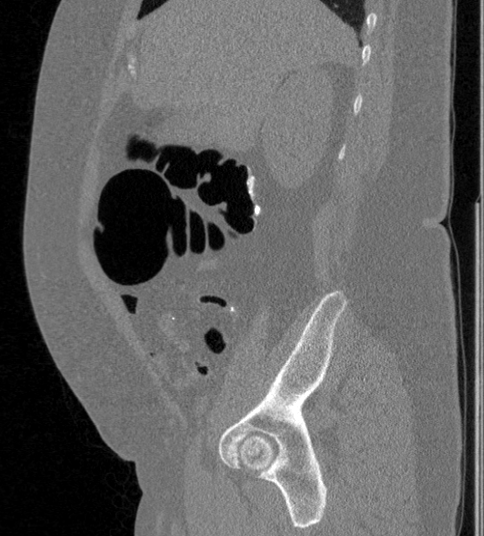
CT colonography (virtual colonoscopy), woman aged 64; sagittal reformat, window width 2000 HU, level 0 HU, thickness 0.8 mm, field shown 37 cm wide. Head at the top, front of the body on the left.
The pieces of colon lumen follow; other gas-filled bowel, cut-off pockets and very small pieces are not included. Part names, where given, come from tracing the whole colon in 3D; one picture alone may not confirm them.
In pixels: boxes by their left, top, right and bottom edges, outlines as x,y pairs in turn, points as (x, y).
The fluid lies against the posterior wall of the bowel, so the patient is supine (face up).
The plane lies 7 cm right of the midline. 5 separate pieces of colon lumen.
1. Colonic loop: (l=95, t=169, r=185, b=284); 5.6 cm wide; no fluid.
2. Colonic loop: (l=129, t=140, r=156, b=160); 1.1 cm wide; no fluid.
3. Colonic loop: outline (169,146,188,148,196,156,203,151,216,151,218,166,232,160,235,167,248,167,254,178,253,198,249,199,259,206,257,215,247,216,254,228,246,232,236,230,225,217,228,212,225,200,209,204,202,199,198,190,204,182,208,184,211,180,209,171,201,176,198,172,194,186,182,188,171,184,164,174,170,162,167,161,160,170,156,165,162,150); 2.8 cm wide; 5% of it is fluid, contrast-tagged, about 590 HU, up to 8 mm deep, fluid at (l=244, t=167, r=254, b=198) and (l=251, t=204, r=259, b=215).
4. Colonic loop: (l=190, t=213, r=204, b=252); 1.0 cm wide; gas-filled, no fluid.
5. Colonic loop: (l=209, t=224, r=223, b=248); 1.1 cm wide; filled with gas.